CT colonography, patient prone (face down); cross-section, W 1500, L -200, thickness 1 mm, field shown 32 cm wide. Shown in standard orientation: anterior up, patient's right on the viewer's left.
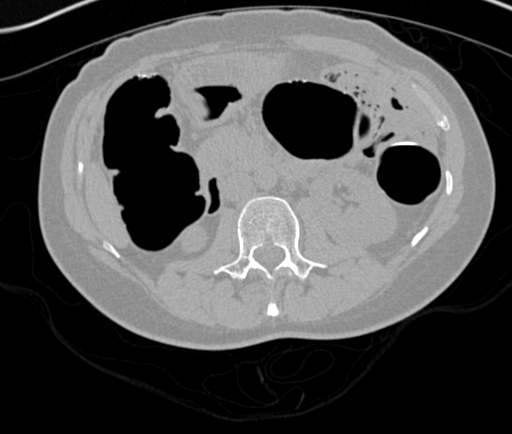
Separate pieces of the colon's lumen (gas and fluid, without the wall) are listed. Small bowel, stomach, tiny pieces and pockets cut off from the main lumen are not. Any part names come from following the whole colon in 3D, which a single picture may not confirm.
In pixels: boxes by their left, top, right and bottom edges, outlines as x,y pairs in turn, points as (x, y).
Level: about 8 cm above the iliac crests. Colon lumen: 3 pieces.
| Part | Side | Place | Width | Content |
| --- | --- | --- | --- | --- |
| transverse colon running into the right colic (hepatic) flexure | on the patient's right | outline (152,73,163,79,169,90,167,105,157,108,153,117,170,115,174,119,177,141,168,147,192,159,198,175,198,189,193,194,204,200,201,214,159,249,143,248,132,239,122,217,125,207,114,192,114,177,120,170,106,165,103,150,105,115,111,97,127,81,134,77,141,80,140,74) | 4.8 cm | under 5% fluid, up to 4 mm deep, fluid at (l=139, t=73, r=155, b=78) |
| transverse colon | on the patient's left | (l=263, t=82, r=355, b=158) | 4.6 cm | gas only |
| descending colon | on the patient's left | (l=377, t=141, r=439, b=203) | 3.6 cm | about 5% fluid, tagged bright, near 550 HU, up to 4 mm deep, fluid at (l=391, t=141, r=418, b=146) |